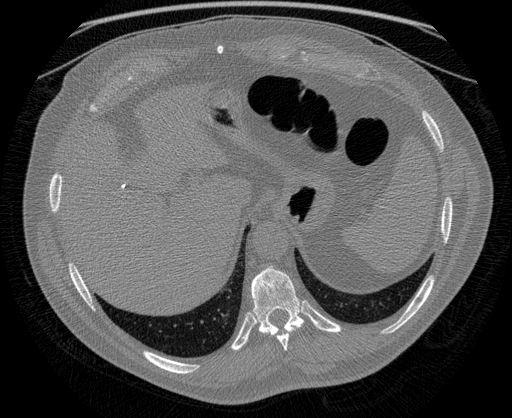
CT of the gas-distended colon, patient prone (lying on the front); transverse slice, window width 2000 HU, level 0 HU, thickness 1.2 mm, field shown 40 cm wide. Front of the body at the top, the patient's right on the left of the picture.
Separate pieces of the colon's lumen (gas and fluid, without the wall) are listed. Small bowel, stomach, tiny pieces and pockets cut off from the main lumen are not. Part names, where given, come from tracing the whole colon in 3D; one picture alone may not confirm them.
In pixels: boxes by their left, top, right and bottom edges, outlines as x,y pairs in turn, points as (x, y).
Height: about 19 cm above the top of the iliac crests. Colon lumen: 2 pieces.
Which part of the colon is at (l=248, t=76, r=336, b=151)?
Left colic (splenic) flexure running into the transverse colon, 2.8 cm wide, gas only.
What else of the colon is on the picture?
Descending colon running into the left colic (splenic) flexure, on the patient's left, (l=346, t=118, r=387, b=165), 3.0 cm wide, gas only.